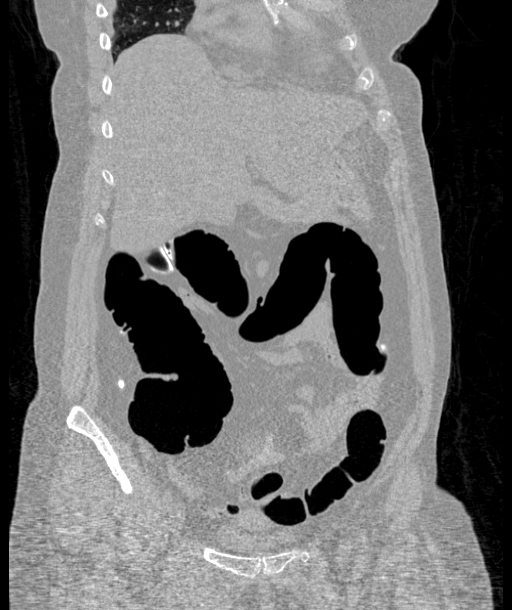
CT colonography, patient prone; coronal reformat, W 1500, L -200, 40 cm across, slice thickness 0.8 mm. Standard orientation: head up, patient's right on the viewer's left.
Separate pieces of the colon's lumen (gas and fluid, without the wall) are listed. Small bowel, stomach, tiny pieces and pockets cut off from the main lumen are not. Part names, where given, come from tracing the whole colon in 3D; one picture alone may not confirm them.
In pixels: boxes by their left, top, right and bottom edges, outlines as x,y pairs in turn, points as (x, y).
7 separate pieces of colon lumen.
1. Stretch from the ascending colon to the cecum, on the patient's right: outline (120,253,137,262,142,273,140,280,153,280,180,299,199,326,204,336,202,342,222,365,232,402,221,418,218,432,207,443,192,446,186,434,183,449,170,453,158,450,130,424,129,409,138,382,177,381,179,375,144,371,129,338,131,326,124,330,127,322,118,324,113,316,115,310,106,305,107,267,112,257); 5.2 cm wide; gas only.
2. Right colic (hepatic) flexure, on the patient's right: (l=147, t=247, r=172, b=271); 1.6 cm wide; part gas, part fluid.
3. Transverse colon near the right colic (hepatic) flexure, near the midline: outline (194,230,215,235,233,254,247,292,246,306,239,314,228,315,218,307,217,301,212,302,197,293,176,266,175,238); 3.9 cm wide; gas-filled, no fluid.
4. Transverse colon, on the patient's left: outline (319,223,333,223,341,226,343,232,355,232,376,259,382,304,374,345,385,358,377,373,374,367,367,374,354,373,340,352,331,297,331,282,336,273,331,271,329,257,323,265,321,293,299,323,262,341,246,339,239,333,260,297,259,305,264,305,292,239); 3.8 cm wide; gas only.
5. Sigmoid colon, on the patient's left: outline (273,473,279,475,281,478,282,480,280,485,276,489,271,490,258,498,255,498,252,494,253,487,266,475); 1.4 cm wide; filled with gas.
6. Sigmoid colon, on the patient's left: (l=264, t=496, r=305, b=524); 2.0 cm wide; gas only.
7. Sigmoid colon, on the patient's left: outline (365,410,371,410,379,416,385,431,385,437,378,441,383,447,377,465,361,480,356,480,342,468,350,486,342,496,333,498,323,510,310,513,306,490,310,496,324,476,339,467,350,455,348,427,351,419); 2.6 cm wide; no fluid.